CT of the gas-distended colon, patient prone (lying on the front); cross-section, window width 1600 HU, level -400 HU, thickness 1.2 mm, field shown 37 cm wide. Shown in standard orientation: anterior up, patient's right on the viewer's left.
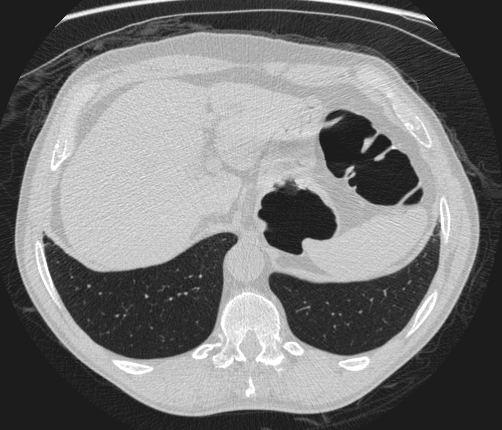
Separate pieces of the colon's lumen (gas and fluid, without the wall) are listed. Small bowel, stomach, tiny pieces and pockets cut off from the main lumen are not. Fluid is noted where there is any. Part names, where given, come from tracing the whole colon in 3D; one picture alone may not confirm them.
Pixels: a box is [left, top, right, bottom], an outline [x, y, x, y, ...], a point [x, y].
Height: about 17 cm above the iliac crests. Colon lumen: 2 pieces.
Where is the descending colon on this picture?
On the patient's left, [405, 189, 421, 203], 0.6 cm wide.
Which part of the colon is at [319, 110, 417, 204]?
Left colic (splenic) flexure, 3.2 cm wide.